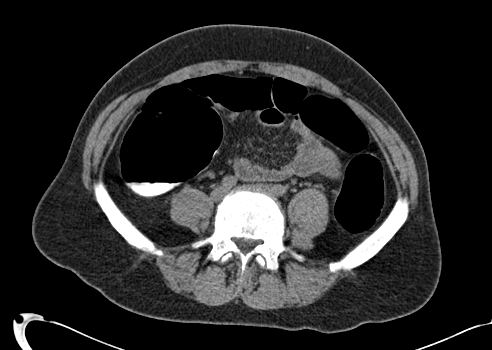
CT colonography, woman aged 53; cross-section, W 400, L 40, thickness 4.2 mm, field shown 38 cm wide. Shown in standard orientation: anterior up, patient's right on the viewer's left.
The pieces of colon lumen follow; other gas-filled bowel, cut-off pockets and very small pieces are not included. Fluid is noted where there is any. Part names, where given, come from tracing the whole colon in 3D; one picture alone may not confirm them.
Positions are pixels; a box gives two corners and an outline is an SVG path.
Position: supine (face up), as the fluid layers on the back side.
Height: about 1 cm below the top of the iliac crests. The open lumen of the colon shows in 3 places.
| Part | Side | Place | Width | Content |
| --- | --- | --- | --- | --- |
| cecum near the ascending colon | on the patient's right | x1=121 y1=87 x2=221 y2=194 | 5.5 cm | 5% of it is fluid, tagged (470 HU), up to 12 mm deep, fluid at x1=126 y1=180 x2=177 y2=194 |
| sigmoid colon near the descending colon | on the patient's left | outline M311 97L325 98L349 111L363 128L366 136L364 145L356 149H348L310 127L302 118L301 108L303 103Z | 2.7 cm | gas |
| sigmoid-descending junction | on the patient's left | x1=335 y1=156 x2=382 y2=229 | 3.2 cm | gas |